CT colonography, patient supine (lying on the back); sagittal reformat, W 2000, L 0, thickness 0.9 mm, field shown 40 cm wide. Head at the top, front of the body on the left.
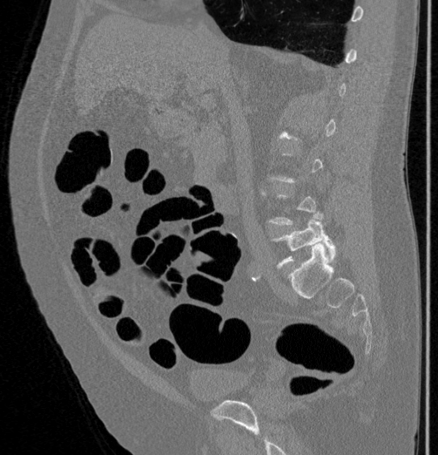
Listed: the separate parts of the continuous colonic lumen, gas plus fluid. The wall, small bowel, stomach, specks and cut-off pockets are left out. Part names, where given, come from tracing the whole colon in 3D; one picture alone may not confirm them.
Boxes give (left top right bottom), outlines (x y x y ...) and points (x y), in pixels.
The plane lies 3 cm right of the midline. The open lumen of the colon shows in 6 places.
1. Transverse colon: (55 131 109 192); 3.2 cm wide; gas-filled, no fluid.
2. Sigmoid colon near the rectum: (170 304 249 362); 4.0 cm wide; gas-filled, no fluid.
3. Sigmoid colon: (187 275 222 304); 2.1 cm wide; gas-filled, no fluid.
4. Sigmoid colon: outline (211 231 217 231 224 236 230 234 236 240 236 247 239 250 239 257 229 278 225 281 197 268 203 262 214 261 211 255 199 249 192 251 191 241); 2.4 cm wide; no fluid.
5. Rectum: (277 324 353 372); 3.6 cm wide; filled with gas.
6. Rectum: (291 377 330 394); 1.6 cm wide; gas only.